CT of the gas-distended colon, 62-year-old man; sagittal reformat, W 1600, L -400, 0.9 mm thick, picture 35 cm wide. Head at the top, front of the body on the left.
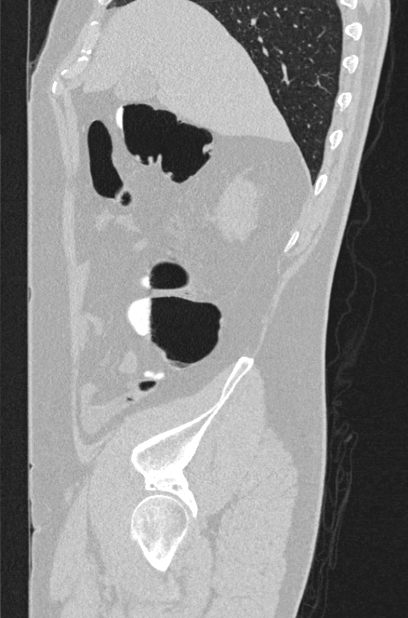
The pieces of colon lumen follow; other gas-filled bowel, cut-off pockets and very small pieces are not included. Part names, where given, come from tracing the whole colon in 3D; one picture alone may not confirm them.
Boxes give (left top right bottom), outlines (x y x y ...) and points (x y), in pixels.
Patient prone (lying on the front): fluid settles along the front wall.
The plane lies 10 cm right of the midline. 4 separate pieces of colon lumen.
1. Loop of colon: outline (95 121 99 121 106 128 111 145 111 164 121 181 121 186 116 190 113 197 99 194 93 182 88 134 89 128); 2.2 cm wide; gas-filled, no fluid.
2. Loop of colon: outline (132 104 169 112 174 114 178 124 208 132 211 140 201 148 201 153 207 154 208 158 181 181 172 179 172 171 163 170 161 153 155 160 148 155 147 164 143 163 138 153 129 150 124 129 117 124 119 108); 3.9 cm wide; a little fluid, contrast-tagged, about 430 HU, up to 6 mm deep, fluid at (117 107 123 128).
3. Loop of colon: (127 297 219 362); 5.0 cm wide; about 15% fluid, tagged (440 HU), up to 22 mm deep, fluid at (127 298 152 335).
4. Loop of colon: (142 263 186 288); 2.2 cm wide; fluid fills about 10%, tagged (370 HU), up to 9 mm deep, fluid at (142 275 152 287).